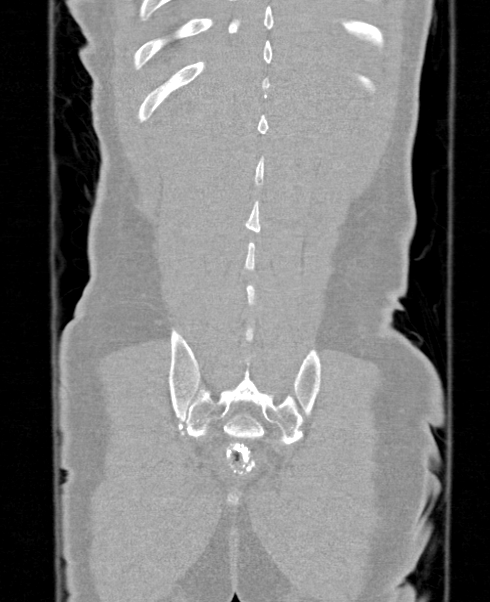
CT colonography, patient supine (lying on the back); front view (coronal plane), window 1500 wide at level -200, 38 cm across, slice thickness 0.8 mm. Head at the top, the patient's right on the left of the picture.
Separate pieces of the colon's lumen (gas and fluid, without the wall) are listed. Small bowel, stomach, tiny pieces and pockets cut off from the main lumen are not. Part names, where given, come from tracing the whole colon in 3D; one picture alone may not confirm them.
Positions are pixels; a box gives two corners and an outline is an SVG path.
Colon lumen: one piece.
1. Rectum, near the midline: x1=216 y1=444 x2=257 y2=473; 2.0 cm wide; filled with fluid, contrast-tagged, about 320 HU.